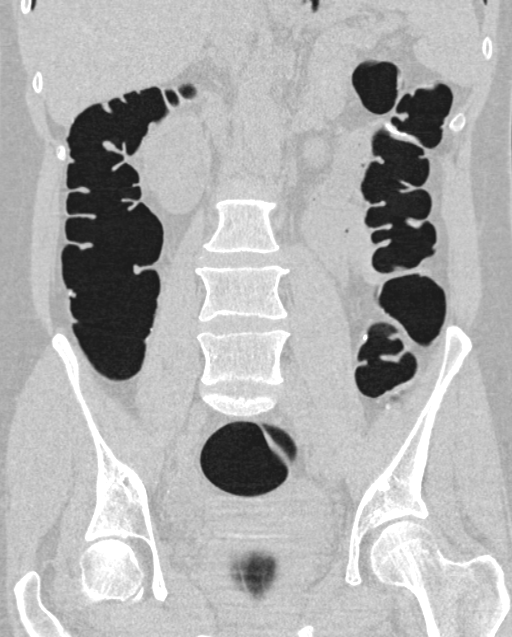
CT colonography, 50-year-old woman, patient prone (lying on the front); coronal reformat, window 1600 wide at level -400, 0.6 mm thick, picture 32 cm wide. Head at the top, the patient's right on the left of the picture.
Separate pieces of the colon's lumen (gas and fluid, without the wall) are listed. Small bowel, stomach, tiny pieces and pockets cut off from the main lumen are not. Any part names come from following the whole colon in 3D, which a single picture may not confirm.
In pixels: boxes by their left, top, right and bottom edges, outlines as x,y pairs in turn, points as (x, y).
The open lumen of the colon shows in 8 places.
Stretch from the right colic (hepatic) flexure to the cecum-ascending junction, on the patient's right, at (l=62, t=88, r=165, b=378): 4.8 cm wide, gas only. Sigmoid colon near the rectum, near the midline, at (l=201, t=422, r=286, b=495): 4.2 cm wide, filled with gas. Sigmoid colon, near the midline, at (l=267, t=427, r=294, b=455): 0.7 cm wide, gas only. Descending colon running into the splenic flexure, on the patient's left, at (l=353, t=62, r=396, b=113): 2.5 cm wide, no fluid. Junction of the sigmoid and descending colon, on the patient's left, at outline (378,324,384,324,386,329,392,327,394,331,384,332,387,334,386,337,390,341,398,339,402,345,394,354,382,352,378,358,398,364,406,353,410,353,415,361,415,368,411,377,373,397,363,393,359,388,356,370,368,364,367,359,359,359,358,356,368,340,370,329): 2.0 cm wide, no fluid. Transverse colon, on the patient's left, at outline (380,131,422,150,417,157,427,160,425,180,421,185,413,185,399,178,398,182,405,187,397,191,422,189,427,193,430,206,426,216,407,216,404,222,414,229,428,223,435,235,430,255,415,266,393,265,389,271,377,270,373,256,392,239,374,242,372,234,389,230,393,224,373,227,366,223,369,209,383,207,387,202,371,202,362,191,370,165,385,162,373,149): 2.2 cm wide, gas-filled, no fluid. Sigmoid colon, on the patient's left, at (l=379, t=275, r=444, b=344): 3.3 cm wide, no fluid. Transverse colon near the splenic flexure, on the patient's left, at outline (439,84,449,89,451,102,439,126,441,131,438,143,426,146,417,136,399,130,393,124,392,118,395,117,401,122,408,119,409,114,406,111,397,111,404,95,408,94,412,98,418,89,433,90): 2.3 cm wide, gas, with bright residue at its wall.